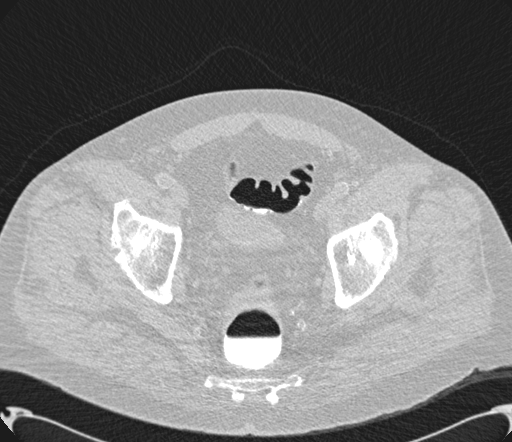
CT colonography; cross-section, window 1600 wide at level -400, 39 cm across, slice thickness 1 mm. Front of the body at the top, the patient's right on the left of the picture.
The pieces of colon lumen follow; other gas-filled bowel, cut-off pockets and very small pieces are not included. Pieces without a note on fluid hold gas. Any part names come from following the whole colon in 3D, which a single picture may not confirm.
Boxes give (left top right bottom), outlines (x y x y ...) and points (x y), in pixels.
The fluid lies against the back wall of the bowel, so the patient is supine (face up).
Level: about 12 cm below the top of the iliac crests. The open lumen of the colon shows in 2 places.
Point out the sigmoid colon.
Near the midline, outline (296 170 303 171 311 180 304 181 309 191 306 194 299 194 296 204 291 209 286 211 272 209 265 213 258 213 245 209 231 196 233 189 242 180 252 179 255 189 260 186 261 181 266 181 270 184 270 190 273 193 277 186 280 196 286 199 289 192 282 181 287 180 293 186 298 185 302 181 291 173), 1.9 cm wide, 10% of it is fluid, tagged (340 HU), up to 8 mm deep, fluid at (241 203 271 213).
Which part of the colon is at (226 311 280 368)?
Rectum near the sigmoid colon, 4.2 cm wide, about 65% fluid, tagged (700 HU), up to 27 mm deep, fluid at (226 334 280 368).